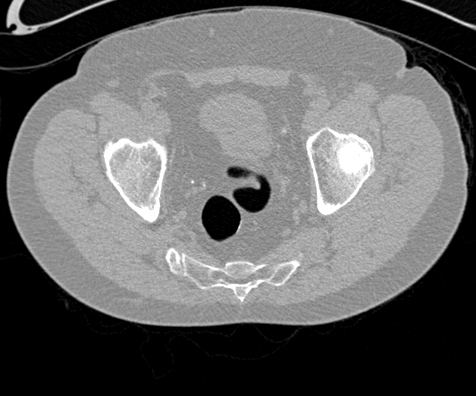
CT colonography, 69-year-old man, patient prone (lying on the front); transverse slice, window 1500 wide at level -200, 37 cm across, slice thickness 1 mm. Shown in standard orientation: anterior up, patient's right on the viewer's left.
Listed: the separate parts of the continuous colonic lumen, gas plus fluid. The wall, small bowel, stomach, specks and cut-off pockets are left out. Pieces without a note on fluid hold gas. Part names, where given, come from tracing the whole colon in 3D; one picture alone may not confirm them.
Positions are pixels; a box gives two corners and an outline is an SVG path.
The slice lies about 11 cm below the iliac crests. The open lumen of the colon shows in 3 places.
Colon, near the midline, at x1=202 y1=196 x2=239 y2=239: 2.8 cm wide. Colon, near the midline, at x1=229 y1=168 x2=243 y2=176: 0.5 cm wide. Colon, near the midline, at outline M261 177L268 185V197L266 202L260 209L251 211L246 209L237 201L234 196V192L239 189L247 188L259 190L261 188Z: 1.7 cm wide.